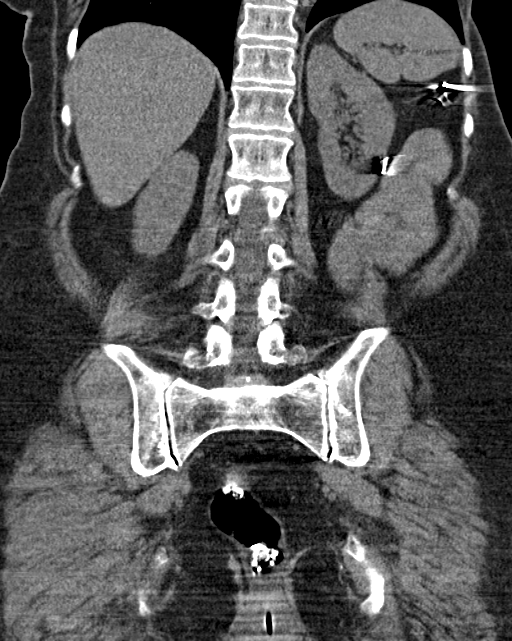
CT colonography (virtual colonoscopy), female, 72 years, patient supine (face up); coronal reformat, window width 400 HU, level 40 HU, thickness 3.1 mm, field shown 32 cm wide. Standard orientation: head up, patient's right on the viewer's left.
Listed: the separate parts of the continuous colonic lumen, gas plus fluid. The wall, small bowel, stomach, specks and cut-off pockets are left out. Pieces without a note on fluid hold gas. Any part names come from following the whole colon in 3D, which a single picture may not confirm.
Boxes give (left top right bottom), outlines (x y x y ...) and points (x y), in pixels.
Colon lumen: one piece.
1. Colon, near the midline: outline (228 484 240 487 245 497 255 505 251 512 253 510 259 516 264 514 271 519 277 532 273 539 268 541 260 538 248 544 238 538 234 531 231 533 219 524 213 510 219 496 223 497 221 487); 2.2 cm wide; gas, with bright residue at its wall.